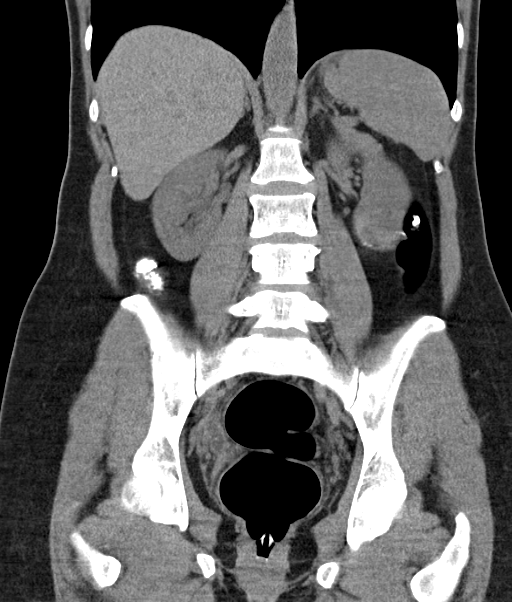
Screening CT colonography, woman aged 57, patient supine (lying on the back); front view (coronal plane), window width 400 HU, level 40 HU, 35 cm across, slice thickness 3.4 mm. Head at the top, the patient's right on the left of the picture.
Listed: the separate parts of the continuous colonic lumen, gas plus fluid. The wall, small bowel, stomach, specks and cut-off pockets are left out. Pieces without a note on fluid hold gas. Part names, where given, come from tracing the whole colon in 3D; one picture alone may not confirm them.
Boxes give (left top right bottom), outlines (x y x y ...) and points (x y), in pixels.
The open lumen of the colon shows in 5 places.
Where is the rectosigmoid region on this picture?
Near the midline, (226 382 312 458), 3.9 cm wide.
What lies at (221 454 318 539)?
Rectum, 4.7 cm wide.
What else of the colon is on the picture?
Ascending colon, on the patient's right, (136 260 155 274), 0.6 cm wide, fluid-filled, almost no gas, tagged bright, near 860 HU.
Ascending colon, on the patient's right, (143 275 162 294), 0.9 cm wide, fluid-filled, almost no gas, tagged (200 HU).
Descending colon, on the patient's left, outline (423 226 427 239 426 252 420 270 417 274 414 274 402 263 399 252 404 242 409 240 411 235 420 233 423 230), 1.8 cm wide.